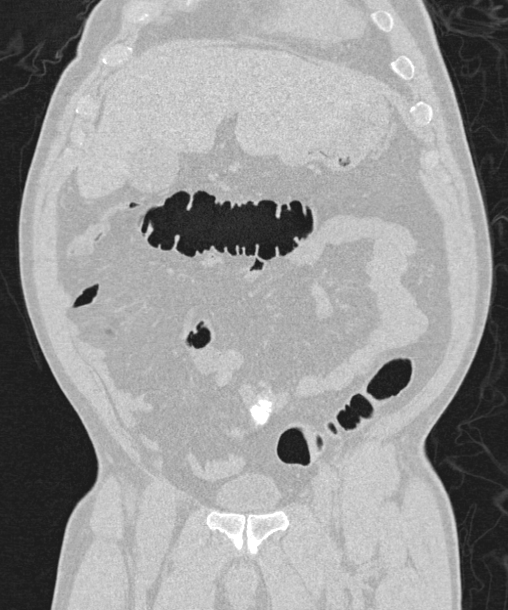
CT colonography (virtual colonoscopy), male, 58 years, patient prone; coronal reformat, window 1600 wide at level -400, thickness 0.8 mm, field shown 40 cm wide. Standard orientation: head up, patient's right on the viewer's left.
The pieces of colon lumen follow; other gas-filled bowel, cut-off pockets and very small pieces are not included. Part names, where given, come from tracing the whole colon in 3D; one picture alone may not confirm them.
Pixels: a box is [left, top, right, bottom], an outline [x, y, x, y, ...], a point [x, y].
Colon lumen: 4 pieces.
Transverse colon, across the midline, at outline [180, 191, 188, 194, 186, 211, 198, 191, 212, 195, 215, 205, 229, 202, 230, 210, 271, 201, 277, 218, 283, 205, 290, 211, 296, 201, 304, 216, 310, 211, 311, 229, 292, 237, 296, 246, 290, 251, 283, 255, 276, 245, 266, 259, 258, 254, 258, 243, 253, 254, 244, 246, 240, 253, 236, 244, 235, 254, 210, 245, 187, 255, 177, 249, 179, 233, 169, 249, 153, 246, 150, 219, 142, 231, 145, 216]: 3.4 cm wide, a trace of fluid. Sigmoid colon, on the patient's left, at [277, 429, 309, 465]: 2.3 cm wide, no fluid. Sigmoid colon, on the patient's left, at outline [358, 394, 370, 404, 371, 410, 367, 417, 359, 415, 358, 421, 355, 423, 354, 427, 345, 428, 339, 422, 337, 418, 338, 415, 340, 411, 344, 411, 346, 409, 346, 405, 349, 407, 350, 406, 353, 396]: 1.4 cm wide, filled with gas. Sigmoid colon near the descending colon, on the patient's left, at [367, 359, 410, 398]: 2.3 cm wide, gas only.